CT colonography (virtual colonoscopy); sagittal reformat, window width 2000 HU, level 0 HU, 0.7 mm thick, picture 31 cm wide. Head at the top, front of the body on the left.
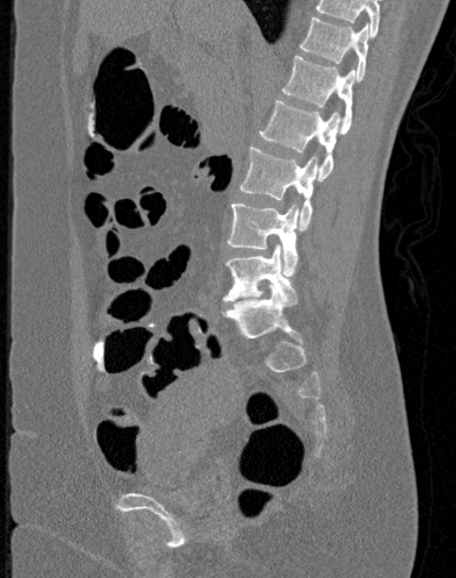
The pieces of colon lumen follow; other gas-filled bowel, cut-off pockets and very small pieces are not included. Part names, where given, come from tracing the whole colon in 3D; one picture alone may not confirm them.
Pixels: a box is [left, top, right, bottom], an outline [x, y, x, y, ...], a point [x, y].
Patient prone (lying on the front): fluid settles along the front wall.
The plane lies 2 cm right of the midline. 8 separate pieces of colon lumen.
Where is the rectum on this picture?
[239, 490, 270, 515], 1.6 cm wide, gas only; [240, 424, 303, 485], 3.9 cm wide, gas only.
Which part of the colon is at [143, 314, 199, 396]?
Sigmoid colon, 2.1 cm wide, gas-filled; some tagged residue lies along the wall.
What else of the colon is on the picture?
Transverse colon, [88, 48, 153, 149], 4.0 cm wide, fluid fills about 5%, tagged (470 HU), up to 6 mm deep, fluid at [88, 100, 96, 135].
Cecum, [94, 328, 151, 372], 2.5 cm wide, fluid fills about 15%, tagged bright, near 1090 HU, up to 10 mm deep, fluid at [94, 338, 107, 371].
Sigmoid colon, [97, 421, 137, 472], 2.2 cm wide, filled with gas.
Sigmoid colon, [207, 336, 219, 356], 0.7 cm wide, no fluid.
Upper rectum or lowest sigmoid colon, [247, 393, 276, 423], 1.8 cm wide, gas only.